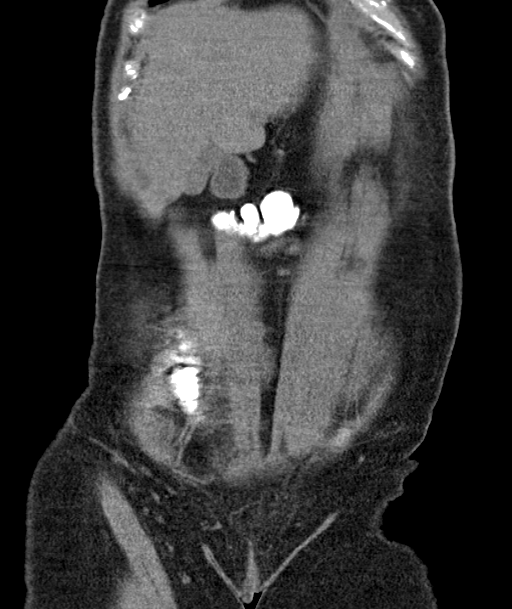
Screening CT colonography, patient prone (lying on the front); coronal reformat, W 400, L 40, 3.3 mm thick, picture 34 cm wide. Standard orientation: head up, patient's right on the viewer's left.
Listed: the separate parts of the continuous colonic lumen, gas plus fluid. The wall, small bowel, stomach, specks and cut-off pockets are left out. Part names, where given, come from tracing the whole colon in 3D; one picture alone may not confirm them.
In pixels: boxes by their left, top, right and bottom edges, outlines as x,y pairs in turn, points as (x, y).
Colon lumen: 2 pieces.
1. Transverse colon, near the midline: (l=216, t=215, r=233, b=224); 0.6 cm wide; fluid-filled, almost no gas, tagged (650 HU).
2. Transverse colon, near the midline: (l=241, t=192, r=298, b=231); 2.3 cm wide; fluid-filled, almost no gas, contrast-tagged, about 940 HU.